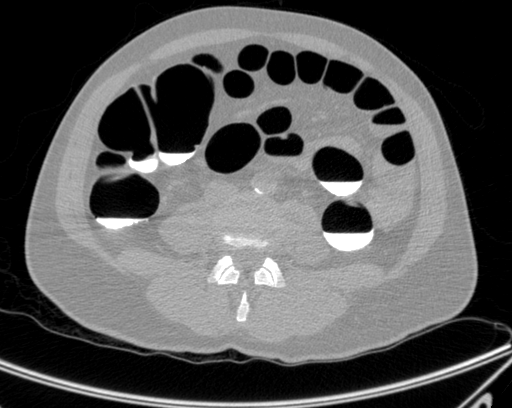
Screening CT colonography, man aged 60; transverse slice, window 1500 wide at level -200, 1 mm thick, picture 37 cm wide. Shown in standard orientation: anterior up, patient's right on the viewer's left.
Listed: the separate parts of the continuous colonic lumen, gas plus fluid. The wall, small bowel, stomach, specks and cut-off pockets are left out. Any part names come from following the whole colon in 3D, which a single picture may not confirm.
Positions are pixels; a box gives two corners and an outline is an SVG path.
The fluid lies against the posterior wall of the bowel, so the patient is supine.
Level: about 2 cm above the top of the iliac crests. Colon lumen: 6 pieces.
1. Colon, on the patient's right: x1=90 y1=175 x2=158 y2=228; 3.2 cm wide; fluid fills about 20%, tagged (1030 HU), up to 11 mm deep, fluid at x1=96 y1=213 x2=146 y2=228.
2. Colon, on the patient's right: x1=97 y1=152 x2=124 y2=165; 0.9 cm wide; gas-filled, no fluid.
3. Colon, on the patient's right: outline M178 65L196 68L211 83L213 96L207 125L199 142L193 145V154L183 162L171 165L158 161L152 171H138L130 165L133 150L111 148L103 142L98 130L100 122L107 108L132 89L146 117L151 155L156 156L160 151L157 129L141 86L149 88L150 98L156 104L158 77Z; 4.0 cm wide; about 10% fluid, tagged bright, near 1040 HU, fluid at x1=130 y1=149 x2=194 y2=172.
4. Colon, near the midline: x1=206 y1=124 x2=259 y2=172; 3.0 cm wide; gas-filled, no fluid.
5. Colon, on the patient's left: x1=313 y1=147 x2=362 y2=195; 2.9 cm wide; fluid fills about 30%, tagged bright, near 1040 HU, up to 13 mm deep, fluid at x1=320 y1=178 x2=361 y2=195.
6. Colon, on the patient's left: x1=323 y1=202 x2=372 y2=251; 3.1 cm wide; 45% of it is fluid, tagged bright, near 980 HU, up to 16 mm deep, fluid at x1=324 y1=229 x2=372 y2=251.